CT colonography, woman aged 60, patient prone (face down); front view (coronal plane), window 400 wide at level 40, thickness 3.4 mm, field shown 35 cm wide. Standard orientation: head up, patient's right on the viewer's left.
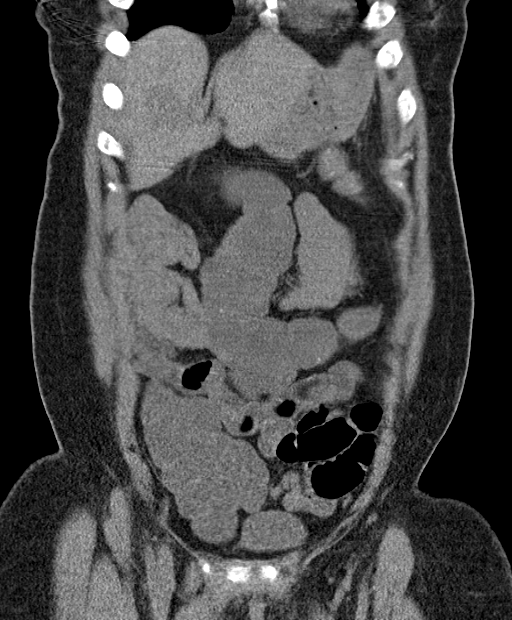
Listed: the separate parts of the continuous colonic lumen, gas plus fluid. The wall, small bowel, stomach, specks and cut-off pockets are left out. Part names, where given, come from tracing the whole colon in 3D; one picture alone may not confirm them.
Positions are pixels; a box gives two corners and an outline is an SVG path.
6 separate pieces of colon lumen.
1. Colonic loop, on the patient's right: x1=149 y1=406 x2=183 y2=432; 1.5 cm wide; fluid-filled, almost no gas, not tagged, about 40 HU.
2. Colonic loop, on the patient's right: x1=183 y1=440 x2=205 y2=456; 1.1 cm wide; fluid-filled, almost no gas, not tagged, about 30 HU.
3. Colonic loop, near the midline: x1=198 y1=166 x2=294 y2=341; 4.9 cm wide; filled with fluid, untagged (30 HU).
4. Colonic loop, near the midline: outline M227 504L240 505L244 508L237 514L233 524L227 532L221 534L207 532L202 526L201 520L204 516L215 512L220 505Z; 1.6 cm wide; fluid-filled, almost no gas, not tagged, about 30 HU.
5. Colonic loop, on the patient's left: outline M352 315L364 316L376 326L362 336L351 337L350 346L328 348L329 356L322 357L317 368L288 369L282 377L264 378L256 376L251 365L237 358H224L231 350L285 345L269 331V323L282 327L303 316H328L340 321Z; 3.0 cm wide; fluid-filled, almost no gas, untagged (30 HU).
6. Colonic loop, on the patient's left: outline M326 147L338 148L341 153L336 159V163L358 174L365 186L363 199L349 196L334 189L332 181L321 175L318 156L320 151Z; 1.6 cm wide; fluid-filled, almost no gas, not tagged, about 60 HU.